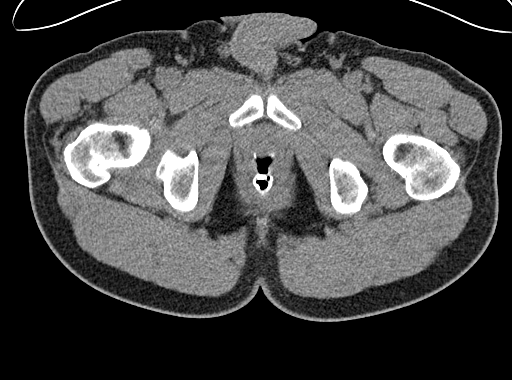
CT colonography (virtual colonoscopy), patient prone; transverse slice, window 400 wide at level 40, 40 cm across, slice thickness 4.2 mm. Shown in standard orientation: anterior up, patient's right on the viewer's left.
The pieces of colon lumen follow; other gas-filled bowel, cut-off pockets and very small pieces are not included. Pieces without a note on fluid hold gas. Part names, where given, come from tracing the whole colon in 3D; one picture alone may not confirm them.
Positions are pixels; a box gives two corners and an outline is an SVG path.
Height: about 16 cm below the iliac crests. The open lumen of the colon shows in one place.
| Part | Side | Place | Width |
| --- | --- | --- | --- |
| rectum | near the midline | x1=258 y1=159 x2=268 y2=171 | 0.6 cm |